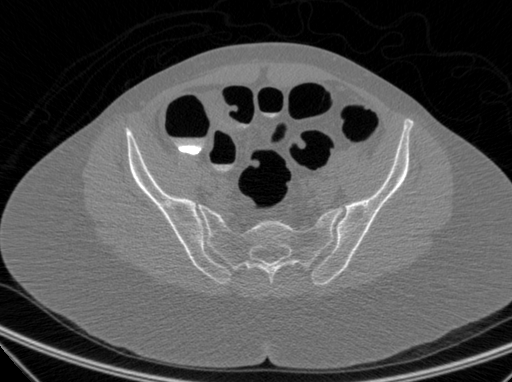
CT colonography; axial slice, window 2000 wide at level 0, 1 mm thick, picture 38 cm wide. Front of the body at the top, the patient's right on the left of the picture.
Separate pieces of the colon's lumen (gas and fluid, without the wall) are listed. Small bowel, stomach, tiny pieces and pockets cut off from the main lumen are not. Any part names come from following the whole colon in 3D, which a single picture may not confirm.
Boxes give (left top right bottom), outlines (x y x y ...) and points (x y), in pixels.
Patient supine (face up): fluid settles along the back wall.
The slice lies about 6 cm below the iliac crests. The open lumen of the colon shows in 5 places.
Cecum, on the patient's right, at (166 96 208 154): 3.0 cm wide, 25% of it is fluid, tagged (680 HU), up to 15 mm deep, fluid at (170 135 205 154). Sigmoid colon, near the midline, at (239 151 289 206): 2.8 cm wide, no fluid. Sigmoid colon, on the patient's left, at (289 83 329 118): 2.4 cm wide, filled with gas. Sigmoid colon, on the patient's left, at outline (310 131 316 131 323 134 332 144 332 146 328 148 329 154 325 162 314 169 296 160 290 149 295 145 300 150 304 149 307 143 302 137 302 134): 1.8 cm wide, gas only. Junction of the sigmoid and descending colon, on the patient's left, at (342 106 377 140): 2.1 cm wide, gas only.